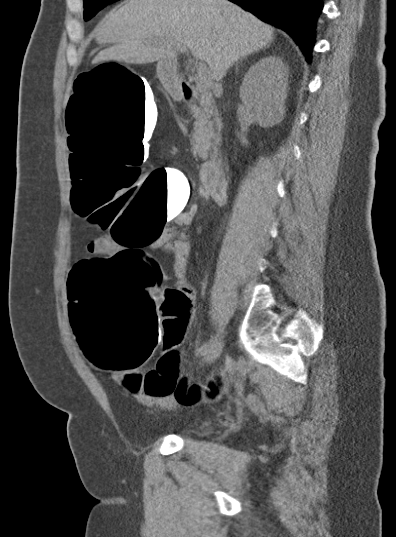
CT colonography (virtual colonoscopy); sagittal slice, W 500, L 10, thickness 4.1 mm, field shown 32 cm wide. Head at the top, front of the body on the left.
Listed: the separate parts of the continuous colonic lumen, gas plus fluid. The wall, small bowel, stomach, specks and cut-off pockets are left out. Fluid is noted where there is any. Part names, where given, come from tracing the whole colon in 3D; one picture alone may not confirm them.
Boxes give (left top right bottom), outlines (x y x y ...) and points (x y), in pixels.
Position: supine, as the fluid layers on the back side.
The plane lies 3 cm right of the midline. Colon lumen: 4 pieces.
Transverse colon at (66 64 156 214): 7.0 cm wide, fluid fills about 5%, contrast-tagged, about 1160 HU, up to 13 mm deep, fluid at (141 79 156 158). Cecum at (67 249 157 368): 6.7 cm wide, gas-filled; some tagged residue lies along the wall. Transverse colon at outline (132 189 105 228 98 221 93 221 89 218 92 214 113 203): 1.2 cm wide. Transverse colon at outline (161 169 178 171 186 178 189 192 185 205 165 220 159 235 145 245 127 246 118 242 112 235 113 225 136 198 147 178): 3.8 cm wide, 25% of it is fluid, contrast-tagged, about 1110 HU, up to 21 mm deep, fluid at (164 169 189 220).